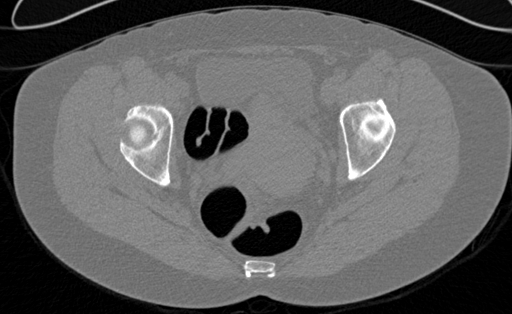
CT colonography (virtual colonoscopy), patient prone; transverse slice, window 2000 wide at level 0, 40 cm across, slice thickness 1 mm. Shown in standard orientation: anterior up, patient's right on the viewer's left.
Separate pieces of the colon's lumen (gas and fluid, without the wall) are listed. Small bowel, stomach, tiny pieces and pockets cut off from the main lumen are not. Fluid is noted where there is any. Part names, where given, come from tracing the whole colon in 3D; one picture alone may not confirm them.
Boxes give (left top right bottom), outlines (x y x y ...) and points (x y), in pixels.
Height: about 12 cm below the iliac crests. Colon lumen: 2 pieces.
1. Rectum: (201 188 245 236); 3.0 cm wide.
2. Upper rectum or lowest sigmoid colon, near the midline: outline (287 211 295 213 301 224 299 236 289 248 270 255 252 255 239 251 233 245 232 242 248 228 254 230 259 227 265 234 268 234 270 226 267 220); 2.4 cm wide.